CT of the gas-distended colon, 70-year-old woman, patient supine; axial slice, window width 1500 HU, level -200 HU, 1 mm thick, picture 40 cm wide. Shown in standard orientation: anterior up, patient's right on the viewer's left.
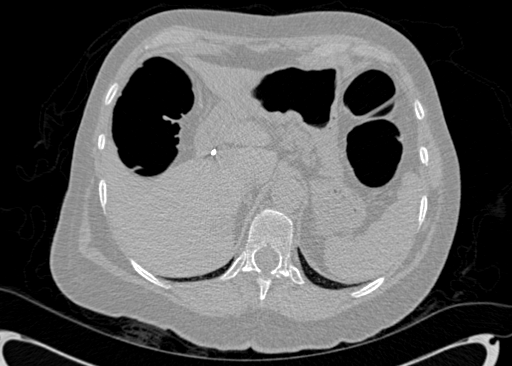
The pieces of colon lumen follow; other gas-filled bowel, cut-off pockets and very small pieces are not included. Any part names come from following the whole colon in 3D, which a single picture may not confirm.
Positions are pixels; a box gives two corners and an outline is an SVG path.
The slice lies about 13 cm above the top of the iliac crests. 3 separate pieces of colon lumen.
1. Loop of colon, on the patient's right: x1=112 y1=57 x2=193 y2=175; 4.2 cm wide; gas only.
2. Loop of colon, on the patient's left: x1=344 y1=70 x2=394 y2=114; 2.8 cm wide; gas only.
3. Loop of colon, on the patient's left: x1=347 y1=120 x2=401 y2=186; 4.0 cm wide; gas-filled, no fluid.